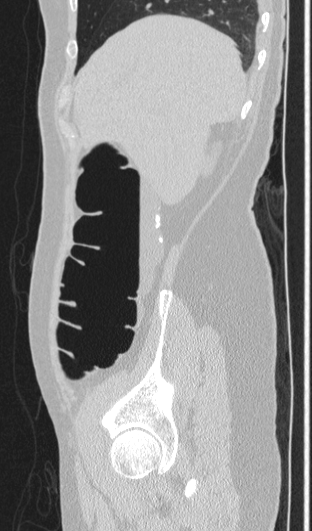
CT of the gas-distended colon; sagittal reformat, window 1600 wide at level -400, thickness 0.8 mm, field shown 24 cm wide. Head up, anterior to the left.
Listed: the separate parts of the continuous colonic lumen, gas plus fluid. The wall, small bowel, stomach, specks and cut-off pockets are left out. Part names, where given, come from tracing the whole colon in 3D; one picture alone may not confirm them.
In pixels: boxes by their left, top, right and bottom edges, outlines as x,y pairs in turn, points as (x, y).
Position: supine (lying on the back), as the fluid layers on the posterior side.
The plane lies 7 cm right of the midline. The open lumen of the colon shows in one place.
1. Ascending colon near the cecum: outline (101,144,126,159,118,167,135,170,138,186,160,204,157,229,164,249,151,269,150,288,126,297,143,308,133,325,123,326,133,331,128,348,110,365,94,364,70,378,59,352,75,356,59,346,57,329,60,322,82,326,59,315,60,304,77,306,60,299,62,278,68,257,86,264,72,255,74,246,101,249,75,241,73,233,81,217,103,213,84,211,76,200,81,162); 4.8 cm wide; 15% of it is fluid, not tagged, about 30 HU, up to 22 mm deep, fluid at (l=137, t=187, r=164, b=290) and (l=136, t=302, r=143, b=318).